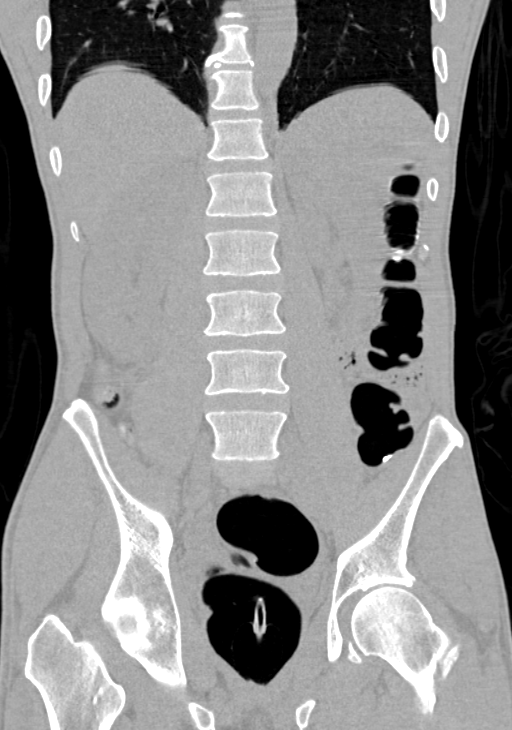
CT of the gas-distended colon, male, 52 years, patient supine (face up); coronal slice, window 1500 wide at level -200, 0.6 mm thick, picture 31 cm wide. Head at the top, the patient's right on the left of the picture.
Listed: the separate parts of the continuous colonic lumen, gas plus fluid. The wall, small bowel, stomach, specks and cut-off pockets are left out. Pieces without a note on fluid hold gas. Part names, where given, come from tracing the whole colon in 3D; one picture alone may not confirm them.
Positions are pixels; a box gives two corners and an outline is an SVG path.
The open lumen of the colon shows in 7 places.
1. Rectum, near the midline: x1=203 y1=575 x2=299 y2=682 (less an island that is not lumen, at outline M255 595L262 596L264 598L267 611V622L271 623L267 627L266 633L263 635V638L260 643L257 642L252 631L251 624L248 622L251 621L253 618V607L255 604L253 597Z); 2.7 cm wide.
2. Sigmoid colon near the rectum, near the midline: x1=217 y1=495 x2=317 y2=575; 3.8 cm wide.
3. Sigmoid-descending junction, on the patient's left: outline M362 383H373L393 392L398 400L389 402L388 407L394 415L404 411L408 417L396 428L399 431L407 428L412 430L411 438L405 446L383 455L377 464L364 462L358 449L359 438L365 430L355 419L351 400L355 387Z; 2.2 cm wide; gas, with bright residue at its wall.
4. Descending colon, on the patient's left: x1=368 y1=288 x2=422 y2=369; 2.3 cm wide.
5. Descending colon, on the patient's left: x1=384 y1=259 x2=414 y2=279; 1.1 cm wide.
6. Descending colon, on the patient's left: x1=386 y1=205 x2=417 y2=251; 1.6 cm wide; gas-filled; some tagged residue lies along the wall.
7. Descending colon, on the patient's left: x1=392 y1=176 x2=418 y2=195; 1.1 cm wide.